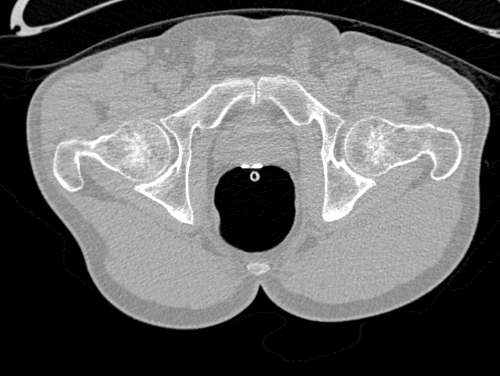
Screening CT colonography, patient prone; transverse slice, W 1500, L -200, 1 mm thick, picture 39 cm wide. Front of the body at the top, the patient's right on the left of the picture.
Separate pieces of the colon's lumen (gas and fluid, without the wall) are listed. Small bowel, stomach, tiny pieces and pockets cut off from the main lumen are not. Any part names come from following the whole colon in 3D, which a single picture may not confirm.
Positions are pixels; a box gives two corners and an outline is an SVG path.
The slice lies about 16 cm below the top of the iliac crests. The open lumen of the colon shows in one place.
| Part | Side | Place | Width | Content |
| --- | --- | --- | --- | --- |
| rectum | near the midline | x1=215 y1=166 x2=294 y2=251 | 5.8 cm | gas, with bright residue at its wall |